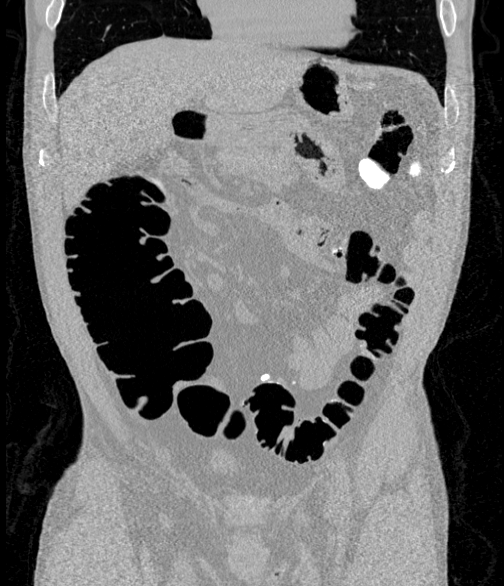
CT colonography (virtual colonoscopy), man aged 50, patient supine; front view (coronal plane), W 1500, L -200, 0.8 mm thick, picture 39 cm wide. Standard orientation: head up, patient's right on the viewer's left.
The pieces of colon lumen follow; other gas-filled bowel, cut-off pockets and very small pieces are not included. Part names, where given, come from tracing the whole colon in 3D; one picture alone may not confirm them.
In pixels: boxes by their left, top, right and bottom edges, outlines as x,y pairs in turn, points as (x, y).
The open lumen of the colon shows in 16 places.
1. Loop of colon, on the patient's right: outline (121,177,155,185,162,201,142,189,139,194,150,201,139,203,169,217,162,235,138,227,144,234,138,243,160,240,166,252,154,257,168,256,173,264,149,282,179,269,191,295,171,302,195,300,211,320,205,336,172,347,206,342,212,356,197,378,171,385,170,406,154,418,139,412,149,400,146,394,133,407,125,404,116,380,136,375,117,373,101,359,97,347,109,341,94,341,75,298,81,292,72,288,68,274,74,270,68,259,79,255,65,251,66,239,75,237,66,234,68,218,77,215,76,208,90,214,82,202,92,199,87,196,92,187,111,186,110,180); 5.9 cm wide; gas, with bright residue at its wall.
2. Loop of colon, on the patient's right: (l=178, t=385, r=229, b=435); 3.3 cm wide; no fluid.
3. Loop of colon, near the midline: (l=224, t=412, r=244, b=437); 1.2 cm wide; filled with gas.
4. Loop of colon, near the midline: outline (267,383,280,385,290,394,294,402,293,406,280,405,281,410,292,412,292,421,281,427,275,444,270,448,268,445,262,446,266,442,265,438,258,440,259,428,255,418,260,410,251,410,251,404,248,401,256,393,255,388); 2.2 cm wide; filled with gas.
5. Loop of colon, on the patient's left: outline (318,417,335,433,321,443,321,454,316,459,312,459,308,454,305,458,307,460,302,462,296,459,292,461,286,459,289,443,292,443,295,439,295,428,300,427,304,421,309,421,313,424,316,423,316,418); 2.2 cm wide; gas-filled, no fluid.
6. Loop of colon, on the patient's left: outline (332,401,350,408,343,410,349,418,339,427,328,418,326,420,322,418,326,416,323,413,324,408,327,404,333,405,334,404,331,402); 1.4 cm wide; almost all gas.
7. Loop of colon, on the patient's left: (l=338, t=381, r=363, b=405); 1.6 cm wide; no fluid.
8. Loop of colon, on the patient's left: (l=346, t=232, r=377, b=282); 1.7 cm wide; no fluid.
9. Loop of colon, on the patient's left: (l=351, t=357, r=373, b=379); 1.5 cm wide; filled with gas.
10. Loop of colon, on the patient's left: outline (377,304,389,307,402,316,400,321,392,327,397,334,395,342,392,343,389,337,384,340,384,343,391,350,387,352,377,347,372,349,377,352,378,356,368,348,367,341,364,338,357,337,355,333,357,330,364,332,367,329,359,321,359,318,365,312,375,318,381,316,373,310); 1.8 cm wide; gas only.
11. Loop of colon, on the patient's left: outline (363,159,368,159,373,162,381,171,388,176,388,179,380,188,372,188,361,177,359,171,359,163); 1.5 cm wide; filled with fluid, contrast-tagged, about 1090 HU.
12. Loop of colon, on the patient's left: outline (403,126,408,126,410,128,412,137,406,146,405,154,401,151,396,153,400,159,396,171,393,173,369,156,369,153,373,145,376,144,377,141,383,139,383,133,395,131); 1.8 cm wide; filled with gas.
13. Loop of colon, on the patient's left: (l=378, t=264, r=395, b=282); 1.1 cm wide; gas only.
14. Loop of colon, on the patient's left: (l=382, t=112, r=403, b=125); 0.8 cm wide; almost all gas.
15. Loop of colon, on the patient's left: (l=394, t=288, r=413, b=303); 1.1 cm wide; filled with gas.
16. Loop of colon, on the patient's left: (l=410, t=164, r=419, b=175); 0.7 cm wide; fluid-filled, almost no gas, tagged bright, near 720 HU.